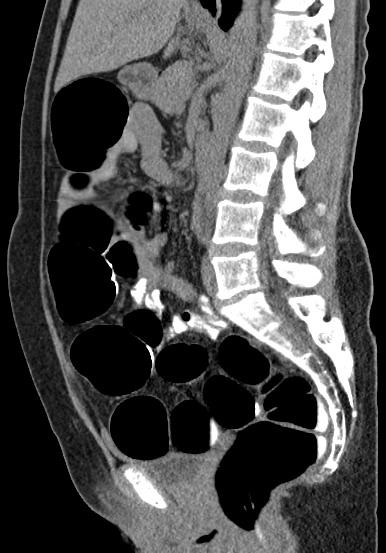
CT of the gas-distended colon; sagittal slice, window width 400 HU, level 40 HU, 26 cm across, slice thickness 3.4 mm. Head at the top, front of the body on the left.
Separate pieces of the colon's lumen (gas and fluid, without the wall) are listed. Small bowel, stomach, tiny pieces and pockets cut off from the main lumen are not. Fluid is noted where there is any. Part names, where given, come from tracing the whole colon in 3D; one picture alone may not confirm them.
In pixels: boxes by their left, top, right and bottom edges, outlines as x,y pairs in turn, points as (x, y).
Patient supine (lying on the back): fluid settles along the posterior wall.
The plane lies in the midline. 15 separate pieces of colon lumen.
1. Transverse colon: (l=49, t=244, r=114, b=321); 3.8 cm wide; gas, with bright residue at its wall.
2. Transverse colon: (l=52, t=80, r=126, b=169); 4.5 cm wide.
3. Cecum: outline (77,208,80,210,82,208,88,208,89,210,96,211,108,223,109,237,103,250,82,240,77,231,64,230,62,227,69,214); 2.0 cm wide.
4. Transverse colon: (l=71, t=327, r=150, b=392); 4.0 cm wide; gas-filled; some tagged residue lies along the wall.
5. Cecum: (l=107, t=242, r=133, b=273); 1.4 cm wide.
6. Sigmoid colon: (l=111, t=396, r=166, b=457); 3.6 cm wide.
7. Transverse colon: outline (137,313,146,313,147,315,150,315,159,328,163,327,169,331,171,338,167,339,166,341,158,341,153,345,149,344,142,336,133,332,131,328,127,326,130,316,136,315); 1.5 cm wide; about 15% fluid, not tagged, about 10 HU, up to 9 mm deep, fluid at (l=159, t=327, r=171, b=341).
8. Cecum: (l=129, t=211, r=142, b=221); 0.6 cm wide.
9. Cecum: (l=134, t=197, r=148, b=207); 0.7 cm wide.
10. Sigmoid colon: (l=157, t=345, r=205, b=380); 2.4 cm wide.
11. Sigmoid colon: (l=172, t=402, r=218, b=451); 2.5 cm wide; fluid fills about 15%, tagged (210 HU), up to 9 mm deep, fluid at (l=205, t=420, r=218, b=448).
12. Sigmoid colon: (l=205, t=377, r=252, b=426); 2.5 cm wide.
13. Rectum: outline (260,423,305,435,322,435,325,446,322,459,306,463,293,477,269,487,261,505,257,505,245,473,238,467,240,508,252,526,248,528,226,511,219,475,241,433); 4.0 cm wide; 5% of it is fluid, contrast-tagged, about 320 HU, up to 8 mm deep, fluid at (l=314, t=435, r=325, b=460).
14. Sigmoid colon: (l=221, t=337, r=266, b=380); 2.1 cm wide.
15. Upper rectum or lowest sigmoid colon: outline (290,379,302,380,308,387,299,393,301,396,312,396,313,398,316,396,320,399,326,413,323,415,325,428,315,428,293,420,276,419,269,416,280,409,282,402,279,401,266,407,267,398); 2.0 cm wide; fluid fills about 15%, tagged bright, near 260 HU, up to 9 mm deep, fluid at (l=314, t=396, r=326, b=428).